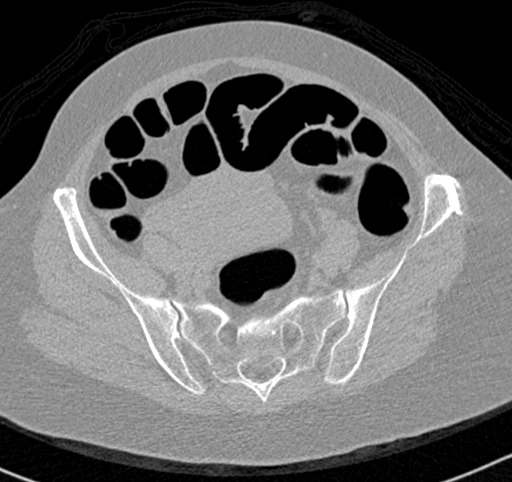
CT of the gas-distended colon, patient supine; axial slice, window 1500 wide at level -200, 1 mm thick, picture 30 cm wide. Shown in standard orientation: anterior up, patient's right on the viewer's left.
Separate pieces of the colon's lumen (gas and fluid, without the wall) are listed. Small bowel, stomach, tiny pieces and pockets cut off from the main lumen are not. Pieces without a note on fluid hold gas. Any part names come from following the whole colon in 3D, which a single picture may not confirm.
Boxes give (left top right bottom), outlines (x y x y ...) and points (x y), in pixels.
Level: about 6 cm below the iliac crests. 2 separate pieces of colon lumen.
Sigmoid colon near the rectum, near the midline, at (220 250 294 302): 2.5 cm wide. Sigmoid colon, on the patient's left, at (358 164 408 234): 2.6 cm wide.